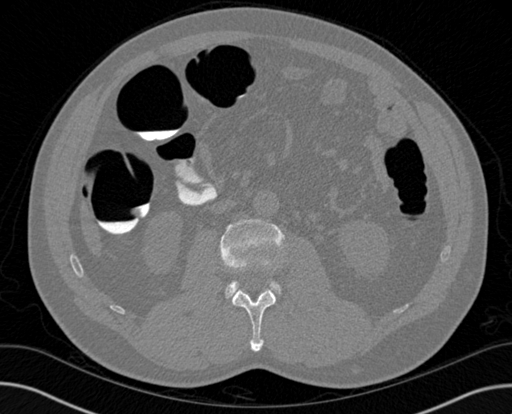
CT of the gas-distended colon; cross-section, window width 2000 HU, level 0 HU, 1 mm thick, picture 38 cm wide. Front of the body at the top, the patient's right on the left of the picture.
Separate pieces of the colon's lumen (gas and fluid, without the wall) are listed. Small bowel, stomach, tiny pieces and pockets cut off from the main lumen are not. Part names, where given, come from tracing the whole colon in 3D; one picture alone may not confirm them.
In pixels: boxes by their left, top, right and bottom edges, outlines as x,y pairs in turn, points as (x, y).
Position: supine, as the fluid layers on the posterior side.
Height: about 6 cm above the top of the iliac crests. The open lumen of the colon shows in 4 places.
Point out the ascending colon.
On the patient's right, (l=86, t=150, r=152, b=233), 3.3 cm wide, fluid fills about 15%, tagged (950 HU), up to 12 mm deep, fluid at (l=137, t=202, r=148, b=216) and (l=98, t=218, r=138, b=233).
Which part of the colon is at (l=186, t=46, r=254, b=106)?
Transverse colon, 3.8 cm wide, filled with gas.
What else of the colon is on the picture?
Transverse colon, on the patient's right, (l=117, t=65, r=186, b=139), 4.6 cm wide, about 10% fluid, tagged bright, near 1270 HU, up to 8 mm deep, fluid at (l=139, t=129, r=177, b=139).
Descending colon, on the patient's left, (l=385, t=139, r=426, b=213), 2.7 cm wide, gas only.